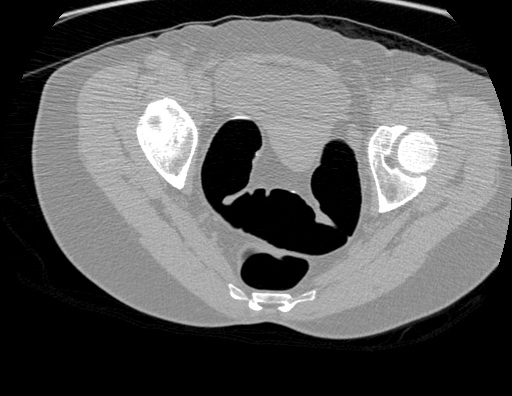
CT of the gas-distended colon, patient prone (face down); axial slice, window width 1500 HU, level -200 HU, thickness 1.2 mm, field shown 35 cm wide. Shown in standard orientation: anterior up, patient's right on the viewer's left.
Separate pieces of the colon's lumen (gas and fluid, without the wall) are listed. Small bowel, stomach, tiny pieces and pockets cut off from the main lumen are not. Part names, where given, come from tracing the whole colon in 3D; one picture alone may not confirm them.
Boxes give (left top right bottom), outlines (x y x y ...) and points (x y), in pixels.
The slice lies about 11 cm below the top of the iliac crests. 2 separate pieces of colon lumen.
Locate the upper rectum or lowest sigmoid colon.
Near the midline, (241 253 307 289), 2.4 cm wide, gas-filled, no fluid.
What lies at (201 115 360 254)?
Sigmoid colon, 3.7 cm wide, under 5% fluid, tagged (440 HU), up to 4 mm deep, fluid at (231 115 246 120).